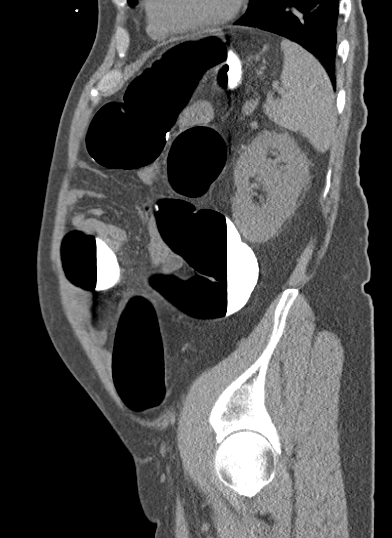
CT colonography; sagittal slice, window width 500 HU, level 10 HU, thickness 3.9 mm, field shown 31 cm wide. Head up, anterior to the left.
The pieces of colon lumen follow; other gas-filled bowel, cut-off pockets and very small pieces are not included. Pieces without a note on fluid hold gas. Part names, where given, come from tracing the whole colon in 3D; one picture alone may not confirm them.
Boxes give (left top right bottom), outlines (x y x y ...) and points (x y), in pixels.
Position: supine, as the fluid layers on the back side.
The plane lies 8 cm left of the midline. The open lumen of the colon shows in 5 places.
1. Colonic loop: (62 233 118 289); 3.8 cm wide; 35% of it is fluid, tagged (890 HU), up to 20 mm deep, fluid at (94 239 118 289).
2. Colonic loop: outline (209 40 236 58 237 80 223 83 221 71 229 61 216 60 197 78 164 133 163 146 151 161 127 168 98 162 87 147 96 115 109 104 126 115 125 95 137 78 173 49); 4.2 cm wide; about 5% fluid, contrast-tagged, about 990 HU, up to 12 mm deep, fluid at (225 53 239 83).
3. Colonic loop: (113 298 163 408); 3.9 cm wide.
4. Colonic loop: outline (170 200 191 206 191 214 210 210 228 217 240 241 252 251 257 278 246 301 235 311 208 317 191 314 154 283 165 279 186 284 195 278 220 283 214 276 195 269 164 239 158 212 160 203); 4.6 cm wide; 25% of it is fluid, tagged (1020 HU), up to 27 mm deep, fluid at (224 217 257 314).
5. Colonic loop: (168 127 225 195); 4.2 cm wide.